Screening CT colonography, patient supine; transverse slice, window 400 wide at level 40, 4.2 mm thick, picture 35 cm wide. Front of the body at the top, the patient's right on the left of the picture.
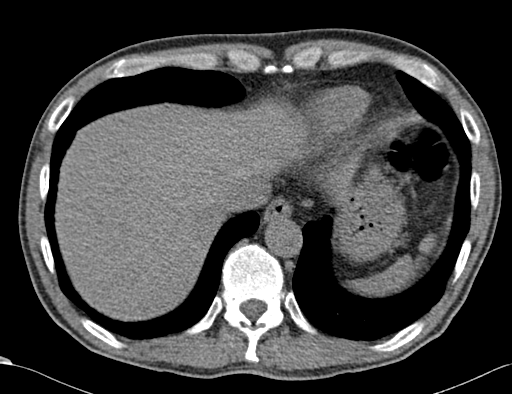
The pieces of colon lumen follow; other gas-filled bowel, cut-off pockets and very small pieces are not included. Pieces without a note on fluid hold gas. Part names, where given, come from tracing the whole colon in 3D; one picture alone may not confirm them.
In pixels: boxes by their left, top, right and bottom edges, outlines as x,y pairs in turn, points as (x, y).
Height: about 18 cm above the iliac crests. Colon lumen: 2 pieces.
Splenic flexure, on the patient's left, at (l=393, t=148, r=405, b=164): 0.7 cm wide. Splenic flexure, on the patient's left, at (l=421, t=147, r=439, b=172): 1.0 cm wide.
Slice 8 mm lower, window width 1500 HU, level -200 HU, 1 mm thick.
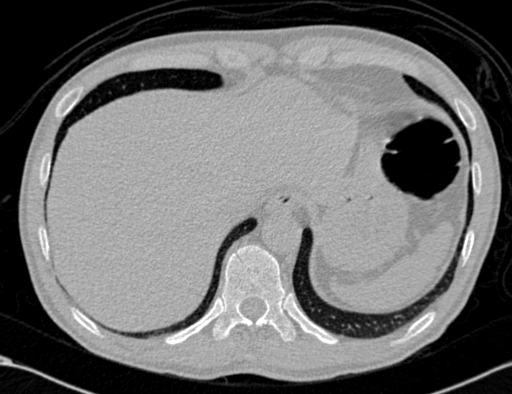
One piece of colon lumen.
Splenic flexure, on the patient's left, at (l=382, t=119, r=459, b=198): 3.9 cm wide.
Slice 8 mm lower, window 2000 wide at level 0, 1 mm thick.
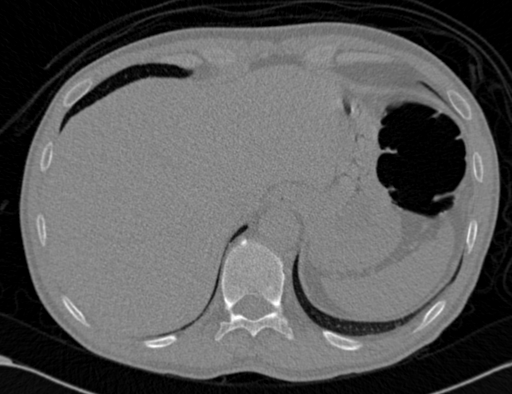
One piece of colon lumen.
Splenic flexure, on the patient's left, at (l=377, t=103, r=465, b=215): 4.5 cm wide.